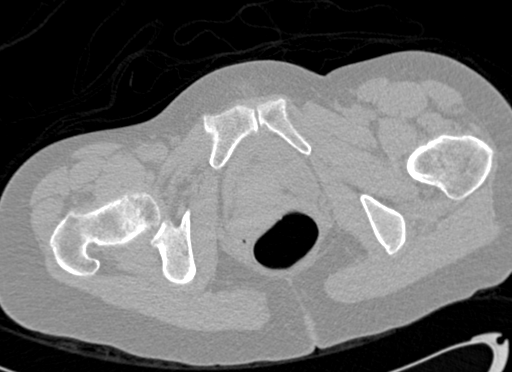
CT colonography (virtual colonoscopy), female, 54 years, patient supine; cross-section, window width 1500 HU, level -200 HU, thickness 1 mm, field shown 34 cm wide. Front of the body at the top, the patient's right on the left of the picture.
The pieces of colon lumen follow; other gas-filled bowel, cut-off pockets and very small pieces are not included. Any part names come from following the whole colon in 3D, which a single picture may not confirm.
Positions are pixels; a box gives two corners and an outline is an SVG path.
Level: about 18 cm below the iliac crests. One piece of colon lumen.
1. Rectum: x1=254 y1=213 x2=317 y2=267; 2.7 cm wide; gas only.
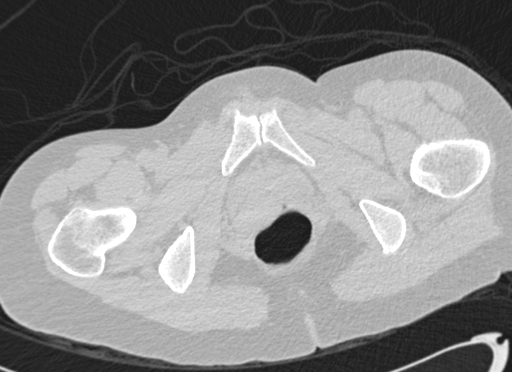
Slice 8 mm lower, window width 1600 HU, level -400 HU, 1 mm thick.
The open lumen of the colon shows in one place.
1. Rectum: x1=255 y1=213 x2=310 y2=262; 2.5 cm wide; no fluid.
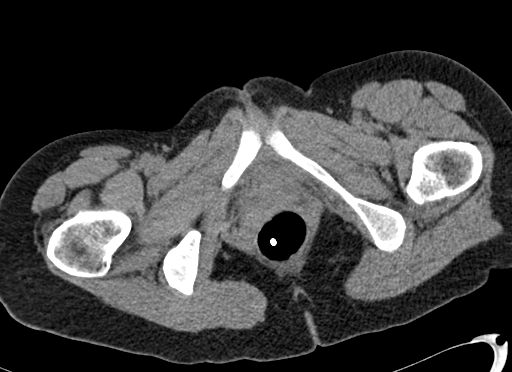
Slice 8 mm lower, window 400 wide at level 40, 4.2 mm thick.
Colon lumen: one piece.
1. Rectum: x1=259 y1=214 x2=303 y2=256; 2.3 cm wide; gas only.